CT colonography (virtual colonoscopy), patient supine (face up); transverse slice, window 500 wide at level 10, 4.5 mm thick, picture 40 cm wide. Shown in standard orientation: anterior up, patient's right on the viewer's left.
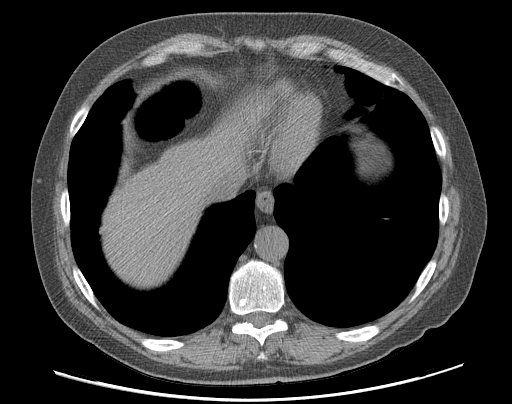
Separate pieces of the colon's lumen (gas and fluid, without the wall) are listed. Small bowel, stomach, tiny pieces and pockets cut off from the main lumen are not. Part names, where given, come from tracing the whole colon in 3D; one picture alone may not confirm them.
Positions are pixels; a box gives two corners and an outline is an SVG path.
Level: about 19 cm above the iliac crests. One piece of colon lumen.
Transverse colon, on the patient's right, at outline M179 87H186L194 92L196 108L190 113L178 115L181 119V126L169 136H147L139 126L141 112L153 100L163 98L167 91Z: 2.8 cm wide, filled with gas.